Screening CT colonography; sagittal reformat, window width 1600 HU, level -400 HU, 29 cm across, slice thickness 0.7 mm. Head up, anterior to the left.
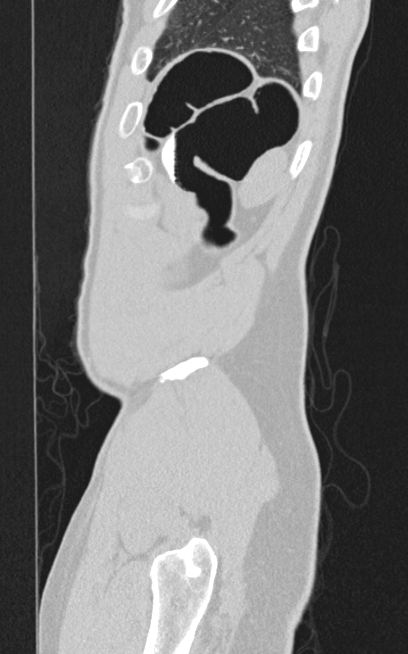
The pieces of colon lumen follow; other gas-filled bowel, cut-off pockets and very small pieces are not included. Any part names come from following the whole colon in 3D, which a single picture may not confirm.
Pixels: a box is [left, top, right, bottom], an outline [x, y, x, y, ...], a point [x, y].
Position: prone (lying on the front), as the fluid layers on the front side.
The plane lies 12 cm left of the midline. Colon lumen: 2 pieces.
Colon at outline [195, 52, 225, 53, 237, 59, 248, 69, 251, 81, 245, 88, 200, 107, 185, 101, 192, 110, 191, 115, 177, 126, 170, 125, 170, 131, 162, 137, 146, 131, 145, 119, 158, 86, 175, 65]: 3.5 cm wide, gas-filled, no fluid. Colon at outline [273, 83, 287, 90, 297, 109, 296, 128, 289, 139, 257, 156, 239, 180, 215, 170, 196, 154, 192, 157, 192, 164, 199, 171, 228, 185, 230, 209, 223, 226, 232, 232, 233, 238, 225, 244, 215, 244, 204, 236, 209, 213, 198, 203, 195, 191, 171, 180, 162, 161, 162, 150, 172, 135, 216, 105, 244, 98, 258, 114, 254, 96, 258, 89]: 4.7 cm wide, fluid fills about 5%, tagged bright, near 560 HU, up to 11 mm deep, fluid at [162, 135, 177, 182].